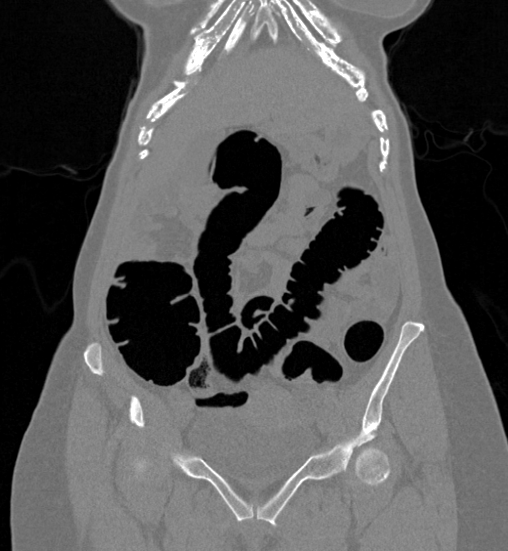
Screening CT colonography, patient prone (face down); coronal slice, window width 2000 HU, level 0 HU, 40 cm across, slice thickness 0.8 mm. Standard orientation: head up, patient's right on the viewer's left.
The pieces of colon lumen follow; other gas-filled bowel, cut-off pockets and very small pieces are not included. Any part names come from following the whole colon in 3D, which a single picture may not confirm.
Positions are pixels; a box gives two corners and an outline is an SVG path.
5 separate pieces of colon lumen.
1. Cecum, on the patient's right: x1=107 y1=261 x2=199 y2=385; 5.2 cm wide; no fluid.
2. Transverse colon, near the midline: outline M239 131L253 132L255 142L263 138L275 147L280 158L279 187L272 204L246 232L238 247L226 256L230 261V287L225 294L231 298L228 312L234 321L209 331L205 299L194 265L212 211L226 196L243 194L248 189L237 184L221 187L213 179L218 146Z; 3.8 cm wide; no fluid.
3. Transverse colon, across the midline: outline M344 188L361 190L376 203L382 226L375 227L378 238L369 239L375 247L357 264L338 267L335 281L322 284L316 291L319 314L304 315L308 328L287 337L268 362L238 380L220 372L211 337L236 326L239 353L247 337L258 348L253 334L262 339L264 322L278 330L269 314L278 305L293 310L295 298L286 303L282 298L292 293L288 281H297L292 267L305 263L303 253L334 214H344L346 206L337 204Z; 3.7 cm wide; gas-filled, no fluid.
4. Sigmoid colon, on the patient's left: outline M300 341L312 343L335 359L341 368L339 378L337 380L324 379L319 382L313 378L312 368L309 366L294 377H286L283 372L285 359L293 350V346Z; 2.0 cm wide; gas-filled, no fluid.
5. Junction of the sigmoid and descending colon, on the patient's left: x1=345 y1=322 x2=382 y2=361; 2.7 cm wide; gas only.